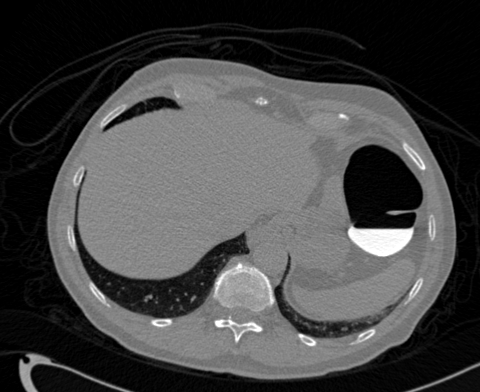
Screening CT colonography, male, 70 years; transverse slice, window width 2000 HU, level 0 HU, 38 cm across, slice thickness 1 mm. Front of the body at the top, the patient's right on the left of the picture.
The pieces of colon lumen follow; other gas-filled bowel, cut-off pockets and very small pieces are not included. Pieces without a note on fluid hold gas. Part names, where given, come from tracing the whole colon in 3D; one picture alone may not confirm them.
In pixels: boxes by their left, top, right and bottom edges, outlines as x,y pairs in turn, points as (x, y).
Position: supine (face up), as the fluid layers on the back side.
Level: about 17 cm above the top of the iliac crests. Colon lumen: one piece.
1. Colonic loop, on the patient's left: (l=344, t=145, r=421, b=256); 5.0 cm wide; 20% of it is fluid, tagged (980 HU), up to 24 mm deep, fluid at (l=350, t=226, r=412, b=256).